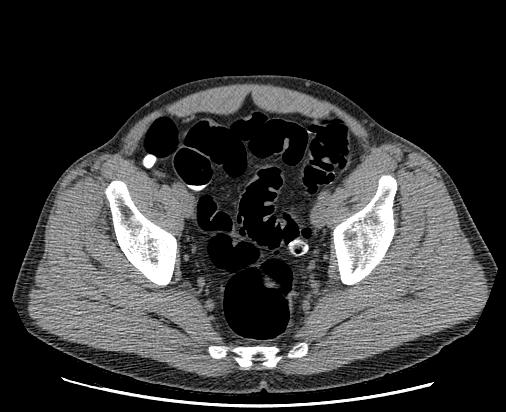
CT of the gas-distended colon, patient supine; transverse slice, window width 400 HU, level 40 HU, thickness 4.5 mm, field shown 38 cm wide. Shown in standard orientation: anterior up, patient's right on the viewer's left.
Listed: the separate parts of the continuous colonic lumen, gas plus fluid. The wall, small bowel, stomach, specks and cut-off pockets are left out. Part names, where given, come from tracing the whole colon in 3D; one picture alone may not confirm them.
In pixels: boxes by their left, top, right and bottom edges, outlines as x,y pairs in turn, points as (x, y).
Height: about 12 cm below the top of the iliac crests. 7 separate pieces of colon lumen.
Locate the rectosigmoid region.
Near the midline, outline (217,238,227,239,232,249,239,244,250,246,252,252,255,254,254,258,251,258,246,263,236,268,230,268,226,265,223,266,216,263,210,253,209,247,213,240), 1.6 cm wide, gas only; outline (270,262,281,264,288,270,290,276,288,286,284,284,283,280,279,278,278,275,272,272,271,268,267,265), 0.9 cm wide, no fluid.
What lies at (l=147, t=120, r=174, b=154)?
Cecum, 2.0 cm wide, filled with gas.
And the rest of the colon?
Rectum, near the midline, (l=225, t=271, r=287, b=337), 3.7 cm wide, filled with gas.
Sigmoid colon, near the midline, outline (273,168,281,182,277,188,269,183,266,185,266,190,275,195,261,202,263,207,272,209,271,212,263,214,260,220,266,223,273,218,272,227,276,229,278,226,281,232,287,226,293,225,297,233,287,242,282,233,278,245,271,247,268,243,261,243,250,236,246,227,242,234,240,231,245,227,246,217,241,213,239,222,238,216,241,200,248,191,248,187,260,180,261,171), 1.6 cm wide, no fluid.
Sigmoid colon, on the patient's left, outline (309,168,324,173,324,178,330,175,332,175,332,178,328,182,311,181,309,184,315,186,315,190,312,191,310,185,305,182,305,180,308,179,306,176,306,171), 0.9 cm wide, gas only.
Sigmoid colon, on the patient's left, outline (334,125,343,126,345,131,345,149,339,150,336,154,338,158,342,158,344,160,342,163,338,160,336,161,330,154,324,154,315,157,311,149,312,142,314,141,320,149,326,146,326,142,318,136,318,132,312,129,314,127,320,127,324,130), 1.6 cm wide, gas only.